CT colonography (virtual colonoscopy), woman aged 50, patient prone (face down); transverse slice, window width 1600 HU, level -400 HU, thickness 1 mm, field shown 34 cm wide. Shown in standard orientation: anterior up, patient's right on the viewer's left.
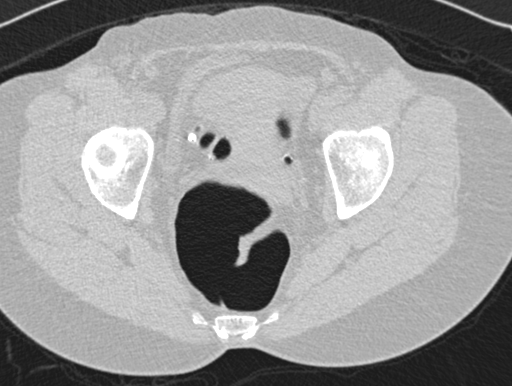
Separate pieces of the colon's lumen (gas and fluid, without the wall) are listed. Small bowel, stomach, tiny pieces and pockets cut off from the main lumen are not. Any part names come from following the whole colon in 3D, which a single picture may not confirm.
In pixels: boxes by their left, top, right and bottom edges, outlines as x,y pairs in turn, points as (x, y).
Height: about 10 cm below the iliac crests. The open lumen of the colon shows in 2 places.
Rectum near the sigmoid colon at (l=175, t=183, r=289, b=310): 4.3 cm wide, gas-filled, no fluid. Sigmoid colon, on the patient's right, at (l=214, t=139, r=229, b=157): 0.9 cm wide, filled with gas.
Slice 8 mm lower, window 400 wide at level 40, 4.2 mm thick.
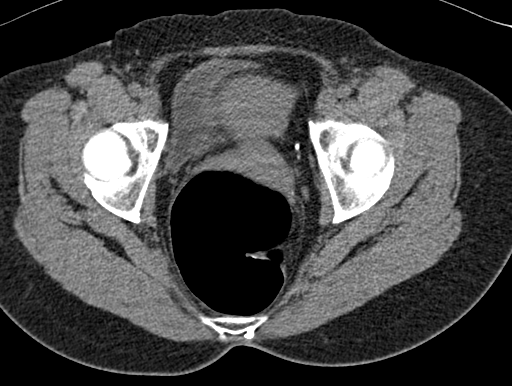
The open lumen of the colon shows in one place.
Rectum near the sigmoid colon at (l=172, t=175, r=288, b=313): 5.6 cm wide, no fluid.
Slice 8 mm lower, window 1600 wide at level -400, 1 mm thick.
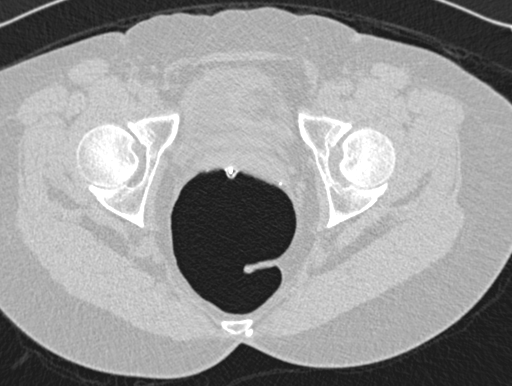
One piece of colon lumen.
Rectum at (l=172, t=170, r=295, b=313): 6.2 cm wide, gas-filled; some tagged residue lies along the wall.